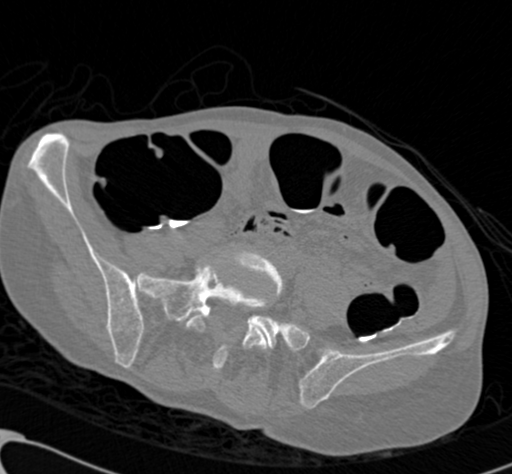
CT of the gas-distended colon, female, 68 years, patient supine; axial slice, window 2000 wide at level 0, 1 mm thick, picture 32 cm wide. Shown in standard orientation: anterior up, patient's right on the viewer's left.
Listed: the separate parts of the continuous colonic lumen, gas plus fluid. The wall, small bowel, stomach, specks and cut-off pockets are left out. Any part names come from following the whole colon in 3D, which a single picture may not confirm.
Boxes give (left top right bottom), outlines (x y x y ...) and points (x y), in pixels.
The slice lies about 4 cm below the iliac crests. Colon lumen: 6 pieces.
1. Ascending colon near the cecum, on the patient's right: (94 133 221 231); 4.2 cm wide; a little fluid, tagged bright, near 1990 HU, up to 6 mm deep, fluid at (167 217 188 226) and (148 223 162 229).
2. Cecum, near the midline: outline (198 131 218 132 223 134 228 139 230 143 230 154 224 163 218 163 192 140 190 134); 1.6 cm wide; gas only.
3. Transverse colon, on the patient's left: (270 134 340 208); 3.3 cm wide; gas, with bright residue at its wall.
4. Junction of the sigmoid and descending colon, on the patient's left: outline (400 285 407 286 414 292 417 299 416 310 412 314 399 316 391 325 372 333 356 336 347 316 352 301 362 295 380 294 393 305 394 288); 2.4 cm wide; gas, with bright residue at its wall.
5. Transverse colon, on the patient's left: (368 185 384 206); 0.8 cm wide; gas-filled, no fluid.
6. Transverse colon, on the patient's left: (375 187 444 261); 3.3 cm wide; filled with gas.
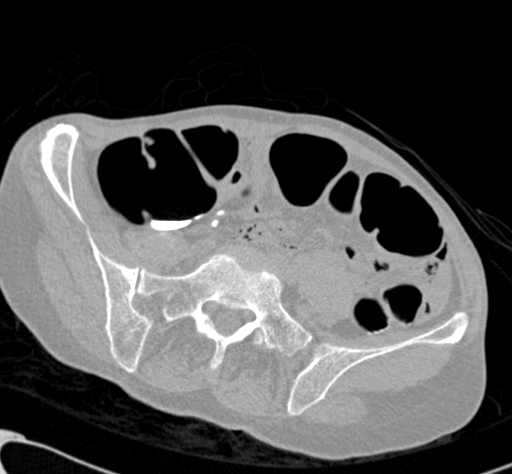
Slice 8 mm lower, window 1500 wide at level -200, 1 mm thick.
Colon lumen: 7 pieces.
1. Ascending colon near the cecum, on the patient's right: (98 129 215 229); 4.0 cm wide; fluid fills about 5%, contrast-tagged, about 2200 HU, fluid at (152 213 203 229).
2. Cecum, near the midline: outline (204 126 215 126 224 133 230 132 237 141 236 157 230 168 220 178 216 178 207 169 182 133 184 130); 2.4 cm wide; gas only.
3. Transverse colon, on the patient's left: (270 134 346 205); 3.7 cm wide; filled with gas.
4. Transverse colon, on the patient's left: (330 172 358 211); 1.4 cm wide; no fluid.
5. Junction of the sigmoid and descending colon, on the patient's left: (355 299 386 330); 1.6 cm wide; filled with gas.
6. Transverse colon, on the patient's left: (360 173 442 255); 3.5 cm wide; gas only.
7. Sigmoid colon near the descending colon, on the patient's left: (384 286 420 321); 1.8 cm wide; filled with gas.
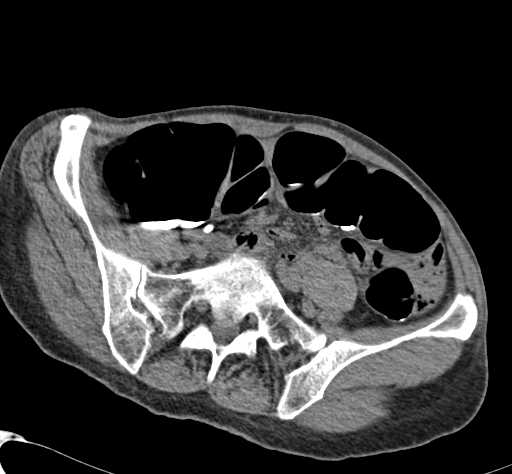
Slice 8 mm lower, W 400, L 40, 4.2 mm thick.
The open lumen of the colon shows in 6 places.
1. Stretch from the ascending colon to the cecum, on the patient's right: (106 124 233 227); 4.5 cm wide; 5% of it is fluid, tagged (1260 HU), fluid at (141 213 204 227).
2. Cecum, near the midline: outline (260 169 264 170 266 174 267 184 256 199 241 209 225 208 224 202 228 192); 1.5 cm wide; no fluid.
3. Cecum, near the midline: outline (243 137 251 138 257 143 260 148 261 157 255 165 237 177 233 178 238 144 240 139); 1.5 cm wide; gas-filled, no fluid.
4. Transverse colon, on the patient's left: (274 133 342 182); 3.0 cm wide; filled with gas.
5. Transverse colon, on the patient's left: outline (350 162 364 169 367 181 384 171 408 185 437 222 433 241 419 249 391 246 383 235 369 237 363 232 362 212 357 214 353 228 345 229 327 217 325 206 309 210 292 204 289 195 306 189 315 194); 3.5 cm wide; a little fluid, tagged (700 HU), up to 4 mm deep, fluid at (336 224 353 229).
6. Sigmoid colon, on the patient's left: (367 271 410 318); 1.8 cm wide; filled with gas.